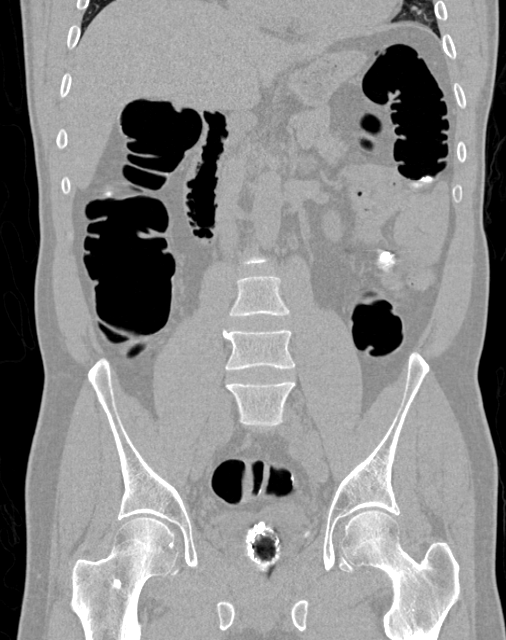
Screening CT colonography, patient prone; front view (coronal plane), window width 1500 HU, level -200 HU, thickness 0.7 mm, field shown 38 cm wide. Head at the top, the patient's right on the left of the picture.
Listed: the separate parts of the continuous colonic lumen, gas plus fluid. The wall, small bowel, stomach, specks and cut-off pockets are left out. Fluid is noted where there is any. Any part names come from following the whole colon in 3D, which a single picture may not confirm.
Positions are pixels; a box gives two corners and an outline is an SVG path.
12 separate pieces of colon lumen.
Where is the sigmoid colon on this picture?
On the patient's right, x1=212 y1=460 x2=243 y2=502, 2.1 cm wide; near the midline, x1=253 y1=461 x2=262 y2=492, 0.7 cm wide; near the midline, x1=267 y1=468 x2=291 y2=495, 1.6 cm wide.
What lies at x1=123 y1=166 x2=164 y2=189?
Transverse colon near the hepatic flexure, 1.1 cm wide.
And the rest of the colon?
Ascending colon near the cecum, on the patient's right, x1=84 y1=197 x2=174 y2=334, 5.5 cm wide.
Cecum, on the patient's right, x1=99 y1=324 x2=126 y2=342, 0.6 cm wide.
Transverse colon running into the hepatic flexure, on the patient's right, x1=121 y1=100 x2=201 y2=171, 3.6 cm wide.
Rectum, near the midline, x1=244 y1=524 x2=279 y2=545, 1.3 cm wide, both gas and fluid.
Descending colon, on the patient's left, x1=352 y1=301 x2=401 y2=355, 3.0 cm wide.
Transverse colon near the splenic flexure, on the patient's left, x1=362 y1=115 x2=379 y2=132, 1.1 cm wide.
Descending colon running into the splenic flexure, on the patient's left, outline M397 44L412 48L416 57L423 60L446 109L440 119L446 120L448 127L439 132L446 136L441 143L446 144L447 152L436 159L444 167L429 182L404 176L398 167L405 162L395 160L396 141L407 138L395 132L400 125L391 116L398 111L391 108L393 103L402 101L396 98L401 94L399 89L388 91L383 104L363 91L366 73L388 47Z, 3.3 cm wide, a little fluid, tagged (630 HU), fluid at x1=417 y1=175 x2=433 y2=183.
Descending colon, on the patient's left, x1=380 y1=252 x2=391 y2=261, 0.7 cm wide, filled with fluid, contrast-tagged, about 1260 HU.